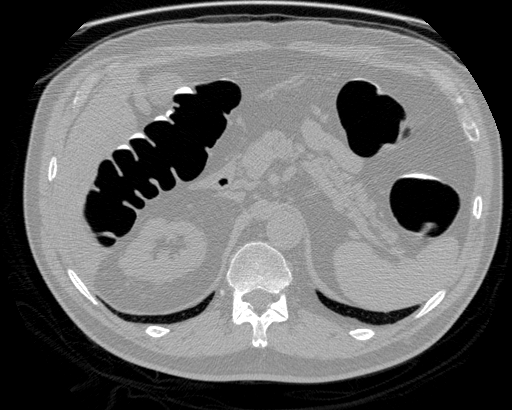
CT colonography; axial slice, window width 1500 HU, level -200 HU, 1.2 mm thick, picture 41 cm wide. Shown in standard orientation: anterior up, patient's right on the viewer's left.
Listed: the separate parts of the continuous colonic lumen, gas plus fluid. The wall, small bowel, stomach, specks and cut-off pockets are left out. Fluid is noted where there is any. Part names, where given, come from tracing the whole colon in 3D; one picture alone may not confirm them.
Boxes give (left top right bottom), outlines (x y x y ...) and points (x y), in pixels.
Patient prone (lying on the front): fluid settles along the anterior wall.
The slice lies about 18 cm above the iliac crests. The open lumen of the colon shows in 4 places.
1. Transverse colon running into the hepatic flexure, on the patient's right: outline (217 81 235 84 240 98 222 112 225 127 211 147 204 146 201 171 184 180 170 166 170 189 149 177 156 195 133 190 141 208 121 201 135 214 125 233 93 230 85 210 90 191 101 190 95 184 101 163 110 161 122 177 113 157 117 147 127 145 137 162 130 137 140 133 156 146 144 130 180 106 174 92 187 87 195 95 196 86); 4.0 cm wide; under 5% fluid, tagged bright, near 860 HU, up to 7 mm deep, fluid at (174 87 193 95), (154 113 170 121), (130 133 143 140) and (117 145 129 150).
2. Hepatic flexure, on the patient's right: (98 237 114 245); 0.6 cm wide.
3. Transverse colon, on the patient's left: (337 81 403 156); 4.1 cm wide; gas, with bright residue at its wall.
4. Descending colon, on the patient's left: (390 174 458 236); 4.0 cm wide; 5% of it is fluid, contrast-tagged, about 620 HU, up to 6 mm deep, fluid at (402 174 437 180).